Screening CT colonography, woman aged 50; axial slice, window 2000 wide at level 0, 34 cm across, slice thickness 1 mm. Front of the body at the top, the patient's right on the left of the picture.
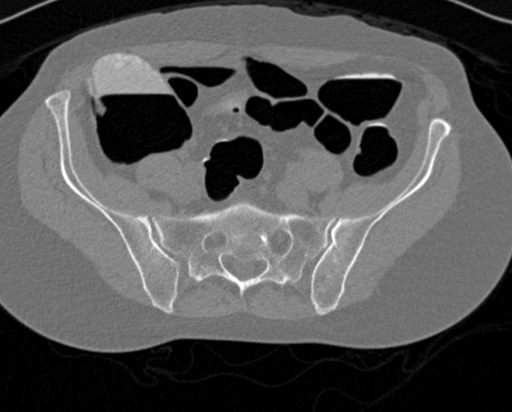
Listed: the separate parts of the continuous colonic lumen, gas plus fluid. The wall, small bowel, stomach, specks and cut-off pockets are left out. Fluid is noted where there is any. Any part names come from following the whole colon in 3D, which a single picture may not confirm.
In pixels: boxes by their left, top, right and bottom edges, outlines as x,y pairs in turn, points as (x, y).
The fluid lies against the anterior wall of the bowel, so the patient is prone (lying on the front).
Height: about 5 cm below the top of the iliac crests. Colon lumen: 4 pieces.
1. Cecum, on the patient's right: (l=92, t=60, r=191, b=163); 4.8 cm wide; fluid fills about 30%, contrast-tagged, about 320 HU, up to 25 mm deep, fluid at (l=92, t=60, r=170, b=97).
2. Sigmoid colon, near the midline: (l=205, t=137, r=262, b=199); 2.4 cm wide; gas, with bright residue at its wall.
3. Transverse colon, on the patient's left: (l=319, t=74, r=400, b=124); 3.0 cm wide; 10% of it is fluid, contrast-tagged, about 630 HU, up to 4 mm deep, fluid at (l=340, t=74, r=393, b=79).
4. Junction of the sigmoid and descending colon, on the patient's left: (l=354, t=127, r=396, b=175); 2.2 cm wide; gas-filled; some tagged residue lies along the wall.